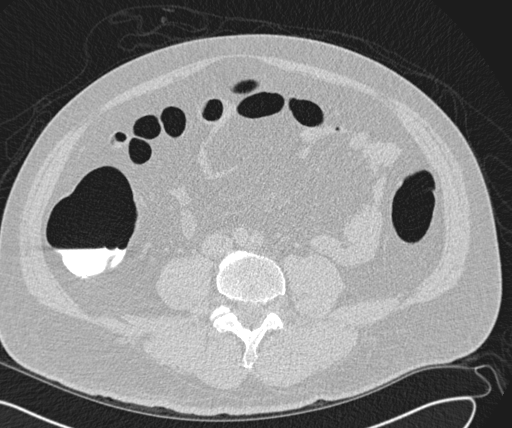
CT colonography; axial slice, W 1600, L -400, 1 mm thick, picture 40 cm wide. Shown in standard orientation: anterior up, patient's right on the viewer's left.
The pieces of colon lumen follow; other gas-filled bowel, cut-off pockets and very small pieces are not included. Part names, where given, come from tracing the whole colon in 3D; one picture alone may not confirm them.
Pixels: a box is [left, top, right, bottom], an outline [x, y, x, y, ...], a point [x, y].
Patient supine: fluid settles along the posterior wall.
Height: about 1 cm above the top of the iliac crests. Colon lumen: 2 pieces.
| Part | Side | Place | Width | Content |
| --- | --- | --- | --- | --- |
| cecum near the ascending colon | on the patient's right | [47, 167, 135, 277] | 6.0 cm | about 20% fluid, tagged bright, near 800 HU, up to 25 mm deep, fluid at [56, 246, 124, 277] |
| descending colon | on the patient's left | [392, 171, 434, 241] | 3.1 cm | gas only |